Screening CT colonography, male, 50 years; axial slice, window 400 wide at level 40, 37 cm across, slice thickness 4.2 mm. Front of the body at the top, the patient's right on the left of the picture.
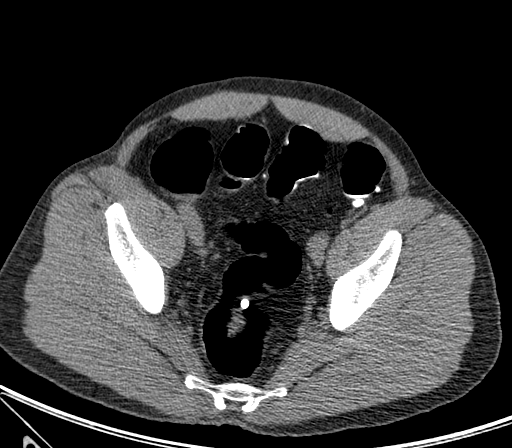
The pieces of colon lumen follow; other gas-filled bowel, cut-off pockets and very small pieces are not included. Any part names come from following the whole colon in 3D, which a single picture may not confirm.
Pixels: a box is [left, top, right, bottom], an outline [x, y, x, y, ...], a point [x, y].
The fluid lies against the posterior wall of the bowel, so the patient is supine.
Level: about 10 cm below the top of the iliac crests. Colon lumen: 7 pieces.
Cecum, on the patient's right, at [152, 139, 211, 203]: 3.7 cm wide, a trace of fluid. Cecum, on the patient's right, at [184, 130, 203, 136]: 0.4 cm wide, gas-filled, no fluid. Rectum near the sigmoid colon at outline [217, 309, 224, 310, 225, 314, 219, 320, 219, 324, 223, 328, 220, 334, 223, 338, 234, 342, 243, 336, 250, 336, 252, 333, 256, 335, 252, 336, 257, 339, 258, 347, 255, 348, 258, 350, 258, 357, 249, 372, 223, 371, 210, 357, 204, 339, 205, 328, 210, 313]: 2.3 cm wide, no fluid. Sigmoid colon, near the midline, at [222, 126, 267, 175]: 2.7 cm wide, gas only. Sigmoid colon near the rectum, near the midline, at outline [261, 223, 279, 228, 297, 247, 300, 260, 298, 272, 287, 284, 277, 285, 260, 279, 258, 289, 245, 288, 230, 292, 225, 288, 225, 275, 233, 271, 230, 269, 236, 266, 234, 264, 242, 260, 260, 259, 265, 262, 269, 258, 270, 253, 266, 248, 256, 250, 245, 247, 240, 236, 240, 231]: 2.3 cm wide, gas-filled, no fluid. Sigmoid colon, near the midline, at outline [296, 127, 307, 129, 316, 135, 323, 146, 319, 152, 323, 164, 320, 167, 317, 166, 314, 173, 295, 178, 291, 187, 279, 195, 269, 189, 273, 179, 270, 171, 276, 164, 277, 157, 281, 157, 290, 145, 290, 136]: 2.5 cm wide, gas, with bright residue at its wall. Sigmoid colon, on the patient's left, at outline [358, 146, 374, 149, 384, 164, 378, 174, 378, 179, 369, 186, 371, 188, 370, 194, 362, 205, 356, 207, 347, 195, 342, 173, 349, 165, 345, 156, 354, 152]: 2.4 cm wide, about 15% fluid, tagged bright, near 390 HU, up to 12 mm deep, fluid at [347, 191, 370, 207].